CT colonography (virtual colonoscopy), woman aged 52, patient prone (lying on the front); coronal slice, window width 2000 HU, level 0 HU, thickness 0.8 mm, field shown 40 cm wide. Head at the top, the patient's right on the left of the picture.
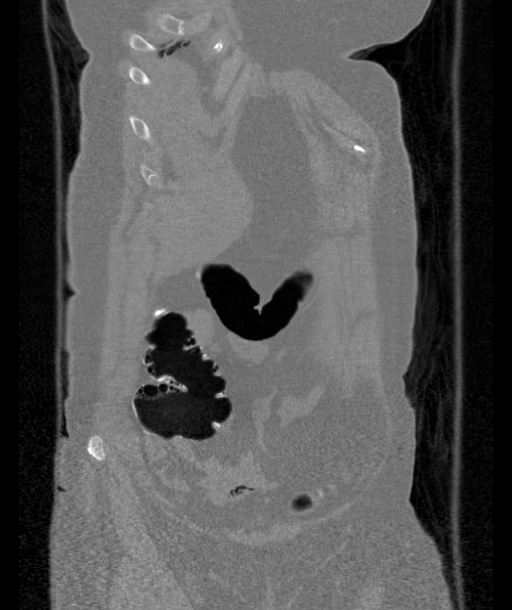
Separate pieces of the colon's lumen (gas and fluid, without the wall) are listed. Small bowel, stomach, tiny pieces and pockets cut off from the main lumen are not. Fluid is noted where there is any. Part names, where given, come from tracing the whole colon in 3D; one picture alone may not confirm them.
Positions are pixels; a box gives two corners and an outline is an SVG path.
Colon lumen: 2 pieces.
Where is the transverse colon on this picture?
Near the midline, outline M211 266H226L247 281L258 295V302L252 308L259 315L287 280L293 278L300 284L301 297L287 322L276 333L262 339L244 338L226 327L207 296L202 277Z, 3.2 cm wide.
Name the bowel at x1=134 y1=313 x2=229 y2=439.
Cecum near the ascending colon, 4.4 cm wide, gas-filled; some tagged residue lies along the wall.